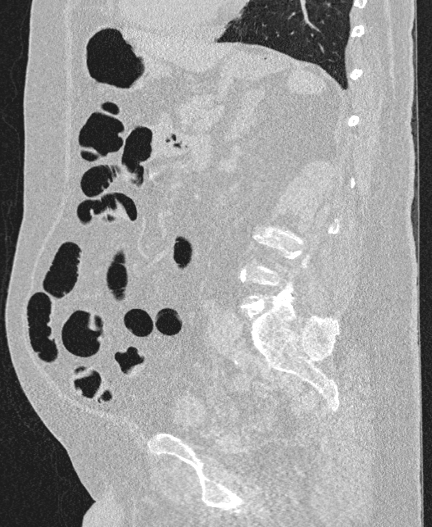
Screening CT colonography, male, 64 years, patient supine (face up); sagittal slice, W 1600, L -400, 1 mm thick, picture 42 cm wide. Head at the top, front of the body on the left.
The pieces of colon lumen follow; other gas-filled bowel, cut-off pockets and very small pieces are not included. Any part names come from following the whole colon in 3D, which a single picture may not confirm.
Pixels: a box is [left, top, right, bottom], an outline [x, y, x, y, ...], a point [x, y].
The plane lies 5 cm left of the midline. 7 separate pieces of colon lumen.
1. Colon: [62, 311, 100, 356]; 2.8 cm wide; gas-filled, no fluid.
2. Colon: outline [93, 371, 96, 372, 99, 376, 99, 384, 98, 387, 94, 390, 95, 392, 93, 393, 92, 397, 87, 397, 83, 394, 82, 389, 79, 386, 75, 385, 75, 380, 82, 378, 84, 379, 92, 375, 94, 372]; 1.5 cm wide; no fluid.
3. Colon: [79, 113, 123, 155]; 3.3 cm wide; gas-filled, no fluid.
4. Colon: [81, 152, 96, 160]; 0.8 cm wide; filled with gas.
5. Colon: [102, 102, 117, 113]; 0.9 cm wide; filled with gas.
6. Colon: [102, 391, 110, 400]; 0.7 cm wide; no fluid.
7. Colon: outline [131, 347, 136, 349, 135, 351, 138, 356, 142, 359, 142, 361, 134, 365, 131, 365, 124, 372, 125, 371, 121, 369, 122, 367, 116, 360, 115, 354, 117, 352, 121, 354, 124, 353, 128, 350, 128, 348]; 1.5 cm wide; gas only.